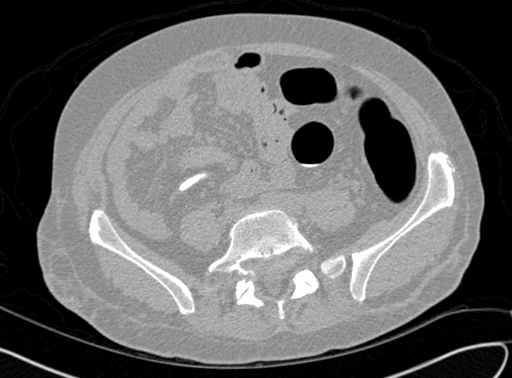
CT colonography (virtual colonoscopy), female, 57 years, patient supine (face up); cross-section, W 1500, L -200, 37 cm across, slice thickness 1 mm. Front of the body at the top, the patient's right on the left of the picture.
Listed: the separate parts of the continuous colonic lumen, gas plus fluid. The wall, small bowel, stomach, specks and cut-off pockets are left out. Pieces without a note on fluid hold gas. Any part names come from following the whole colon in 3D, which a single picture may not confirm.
Positions are pixels; a box gives two corners and an outline is an SVG path.
Level: about 2 cm below the iliac crests. 3 separate pieces of colon lumen.
Sigmoid colon, on the patient's left, at x1=280 y1=68 x2=335 y2=104: 2.6 cm wide. Sigmoid colon, on the patient's left, at x1=292 y1=122 x2=332 y2=163: 2.8 cm wide, gas-filled; some tagged residue lies along the wall. Junction of the sigmoid and descending colon, on the patient's left, at outline M371 99L383 102L390 117L405 128L410 140L415 165L414 180L410 190L399 201L393 200L380 187L366 156V134L359 113L363 104Z: 3.4 cm wide.
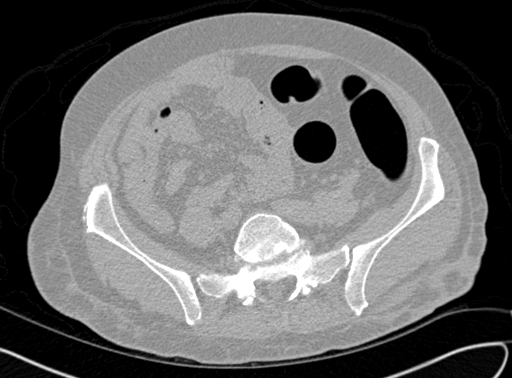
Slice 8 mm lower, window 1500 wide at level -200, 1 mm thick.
The open lumen of the colon shows in 4 places.
Sigmoid colon, near the midline, at x1=271 y1=66 x2=318 y2=102: 2.1 cm wide. Sigmoid colon, on the patient's left, at x1=294 y1=121 x2=335 y2=162: 2.8 cm wide. Sigmoid colon, on the patient's left, at x1=343 y1=76 x2=365 y2=99: 1.3 cm wide. Junction of the sigmoid and descending colon, on the patient's left, at x1=350 y1=89 x2=406 y2=178: 3.3 cm wide.
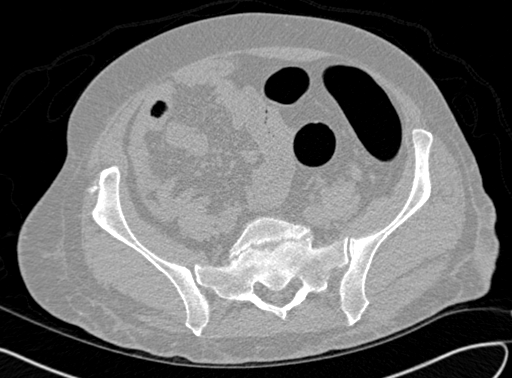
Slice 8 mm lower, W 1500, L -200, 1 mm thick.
3 separate pieces of colon lumen.
Sigmoid colon, near the midline, at x1=265 y1=67 x2=308 y2=103: 2.4 cm wide. Sigmoid colon, on the patient's left, at x1=294 y1=123 x2=334 y2=165: 2.9 cm wide. Sigmoid colon near the descending colon, on the patient's left, at outline M334 66L361 70L386 95L400 124L399 146L391 158L382 160L365 147L326 87L325 71Z: 3.3 cm wide.